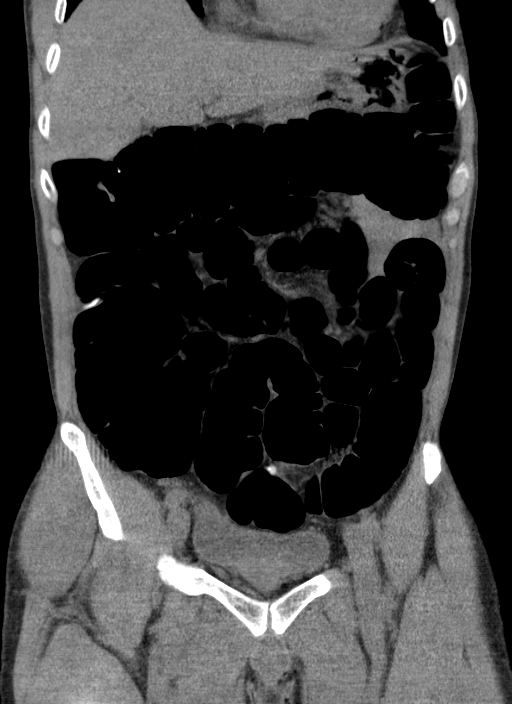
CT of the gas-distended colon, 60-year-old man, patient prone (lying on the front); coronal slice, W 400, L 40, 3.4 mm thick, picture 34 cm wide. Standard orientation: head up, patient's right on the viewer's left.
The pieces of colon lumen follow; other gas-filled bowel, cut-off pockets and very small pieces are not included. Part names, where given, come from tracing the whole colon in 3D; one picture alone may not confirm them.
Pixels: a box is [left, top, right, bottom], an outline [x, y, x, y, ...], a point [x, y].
The open lumen of the colon shows in 8 places.
Transverse colon, across the midline, at outline [329, 111, 361, 120, 390, 114, 411, 127, 414, 141, 420, 136, 432, 145, 425, 158, 440, 152, 444, 200, 433, 215, 421, 217, 417, 209, 413, 217, 399, 216, 363, 191, 325, 188, 320, 180, 314, 193, 295, 193, 287, 172, 286, 193, 269, 194, 266, 179, 258, 198, 247, 199, 243, 192, 241, 202, 233, 203, 226, 192, 227, 207, 218, 216, 195, 215, 191, 209, 173, 228, 154, 228, 140, 246, 95, 252, 83, 246, 82, 253, 69, 247, 55, 164, 98, 162, 92, 185, 115, 205, 116, 194, 104, 182, 105, 166, 112, 163, 121, 174, 116, 158, 142, 138, 159, 150, 157, 132, 183, 127, 192, 132, 196, 150, 200, 130, 210, 137, 211, 127, 226, 126, 233, 138, 237, 127, 246, 126, 263, 136, 271, 127, 308, 123]: 5.2 cm wide, gas-filled, no fluid. Cecum near the ascending colon, on the patient's right, at [75, 286, 207, 475]: 5.8 cm wide, filled with gas. Sigmoid colon, across the midline, at outline [269, 339, 294, 348, 313, 375, 316, 389, 312, 393, 318, 395, 319, 404, 309, 411, 319, 413, 319, 422, 315, 424, 327, 443, 326, 453, 301, 462, 275, 458, 269, 452, 264, 434, 267, 411, 281, 393, 275, 390, 272, 376, 266, 375, 265, 402, 249, 406, 259, 413, 259, 430, 244, 435, 247, 441, 257, 440, 259, 458, 255, 465, 239, 472, 226, 489, 215, 489, 202, 477, 196, 462, 216, 380, 223, 370, 230, 368, 243, 345]: 3.5 cm wide, gas only. Sigmoid colon, near the midline, at [228, 476, 302, 529]: 2.9 cm wide, filled with gas. Sigmoid colon, on the patient's left, at [308, 481, 319, 510]: 0.8 cm wide, filled with gas. Sigmoid colon near the descending colon, on the patient's left, at outline [395, 384, 412, 388, 419, 395, 418, 421, 404, 464, 368, 503, 340, 515, 329, 514, 325, 508, 324, 475, 334, 467, 341, 469, 349, 456, 369, 466, 355, 449, 362, 443, 359, 432, 364, 405, 377, 388]: 3.7 cm wide, gas only. Splenic flexure, on the patient's left, at [410, 64, 448, 99]: 2.1 cm wide, filled with gas. Splenic flexure running into the transverse colon, on the patient's left, at [414, 102, 452, 130]: 1.9 cm wide, gas only.